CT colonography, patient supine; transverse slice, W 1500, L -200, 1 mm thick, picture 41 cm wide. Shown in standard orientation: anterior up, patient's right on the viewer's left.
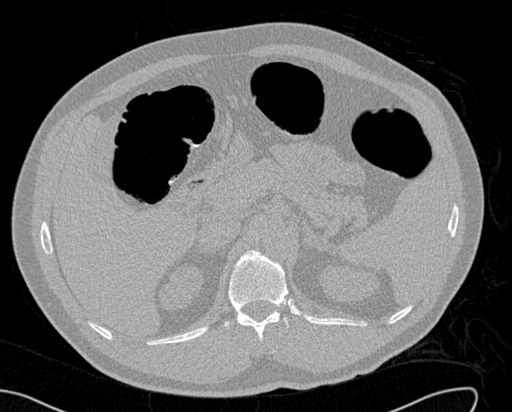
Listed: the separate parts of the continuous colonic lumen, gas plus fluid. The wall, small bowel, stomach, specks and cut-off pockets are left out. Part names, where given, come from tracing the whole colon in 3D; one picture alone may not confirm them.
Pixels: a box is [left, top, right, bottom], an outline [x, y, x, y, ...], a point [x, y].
Height: about 13 cm above the top of the iliac crests. 3 separate pieces of colon lumen.
Loop of colon, on the patient's right, at [113, 86, 214, 203]: 5.2 cm wide, gas, with bright residue at its wall. Loop of colon, on the patient's left, at [251, 63, 323, 133]: 4.9 cm wide, no fluid. Loop of colon, on the patient's left, at [352, 109, 430, 177]: 4.6 cm wide, no fluid.